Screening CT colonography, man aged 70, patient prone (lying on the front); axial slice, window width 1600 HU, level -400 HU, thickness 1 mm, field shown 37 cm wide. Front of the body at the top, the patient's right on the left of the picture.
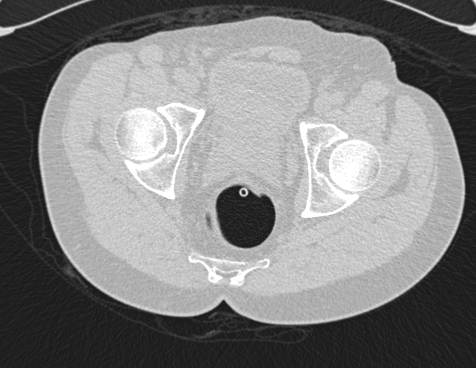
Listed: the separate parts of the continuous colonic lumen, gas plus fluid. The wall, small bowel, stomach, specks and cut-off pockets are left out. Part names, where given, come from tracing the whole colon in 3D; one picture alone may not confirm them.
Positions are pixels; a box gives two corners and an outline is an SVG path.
Level: about 12 cm below the top of the iliac crests. One piece of colon lumen.
| Part | Side | Place | Width | Content |
| --- | --- | --- | --- | --- |
| colon | near the midline | x1=217 y1=186 x2=274 y2=247 | 3.9 cm | no fluid |
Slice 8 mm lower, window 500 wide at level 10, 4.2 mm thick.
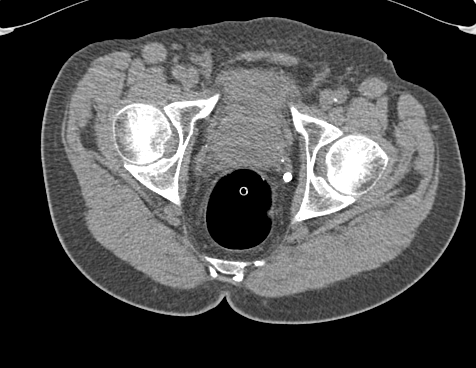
Colon lumen: one piece.
| Part | Side | Place | Width | Content |
| --- | --- | --- | --- | --- |
| rectum | near the midline | x1=207 y1=171 x2=269 y2=247 | 4.5 cm | gas-filled, no fluid |
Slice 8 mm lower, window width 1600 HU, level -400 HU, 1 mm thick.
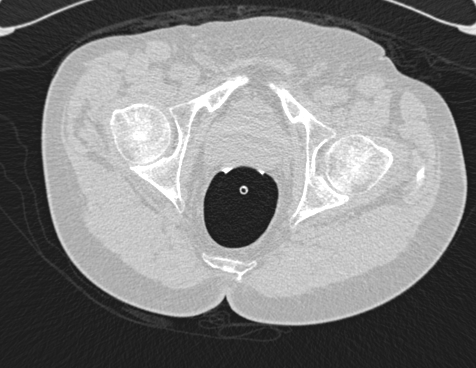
One piece of colon lumen.
| Part | Side | Place | Width | Content |
| --- | --- | --- | --- | --- |
| rectum | near the midline | x1=204 y1=167 x2=277 y2=247 | 5.4 cm | gas-filled; some tagged residue lies along the wall |